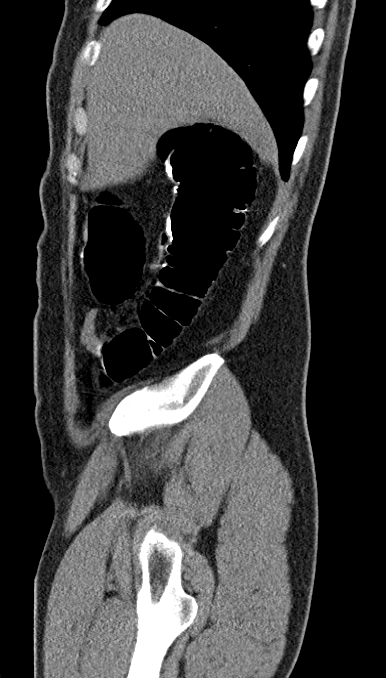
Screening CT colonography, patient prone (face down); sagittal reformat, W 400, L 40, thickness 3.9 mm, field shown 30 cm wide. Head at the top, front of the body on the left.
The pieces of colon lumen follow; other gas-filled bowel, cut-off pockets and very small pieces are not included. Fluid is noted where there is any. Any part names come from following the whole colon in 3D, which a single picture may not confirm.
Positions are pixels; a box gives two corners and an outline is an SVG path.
The plane lies 12 cm right of the midline. 5 separate pieces of colon lumen.
Transverse colon at x1=85 y1=207 x2=142 y2=302: 4.5 cm wide. Ascending colon at x1=105 y1=330 x2=150 y2=379: 2.9 cm wide. Ascending colon at outline M147 301L167 320L175 323L178 326L176 333L172 335L165 344L160 343L152 337L142 324L141 314Z: 1.8 cm wide. Ascending colon at outline M156 288L168 293L198 301L192 313L188 316V322L186 324L153 302L151 296Z: 1.7 cm wide. Hepatic flexure running into the ascending colon at x1=160 y1=125 x2=253 y2=295: 4.8 cm wide, a little fluid, tagged (670 HU), up to 5 mm deep, fluid at x1=167 y1=161 x2=173 y2=177 and x1=167 y1=216 x2=173 y2=238.